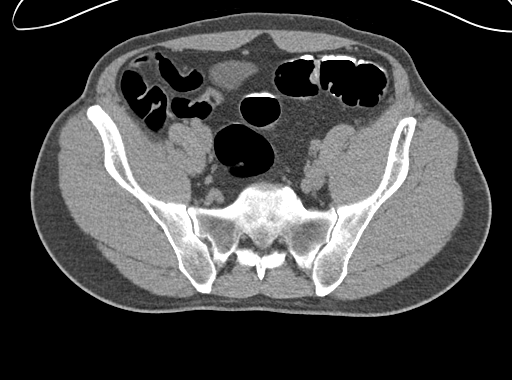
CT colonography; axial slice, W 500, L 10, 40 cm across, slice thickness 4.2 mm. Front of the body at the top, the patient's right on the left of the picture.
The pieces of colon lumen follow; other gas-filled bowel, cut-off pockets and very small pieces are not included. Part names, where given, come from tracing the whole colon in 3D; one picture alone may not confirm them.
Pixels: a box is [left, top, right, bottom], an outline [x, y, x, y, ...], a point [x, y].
Position: prone, as the fluid layers on the anterior side.
The slice lies about 6 cm below the top of the iliac crests. 4 separate pieces of colon lumen.
Sigmoid colon, near the midline, at [215, 125, 272, 173]: 2.5 cm wide, no fluid. Sigmoid colon, near the midline, at [241, 93, 278, 125]: 2.4 cm wide, 5% of it is fluid, contrast-tagged, about 790 HU, up to 4 mm deep, fluid at [255, 93, 271, 97]. Sigmoid colon, on the patient's left, at [276, 55, 316, 95]: 2.0 cm wide, about 5% fluid, contrast-tagged, about 1040 HU, up to 5 mm deep, fluid at [299, 55, 312, 61]. Sigmoid colon, on the patient's left, at [321, 56, 384, 104]: 3.0 cm wide, fluid fills about 10%, contrast-tagged, about 720 HU, fluid at [321, 56, 366, 65].
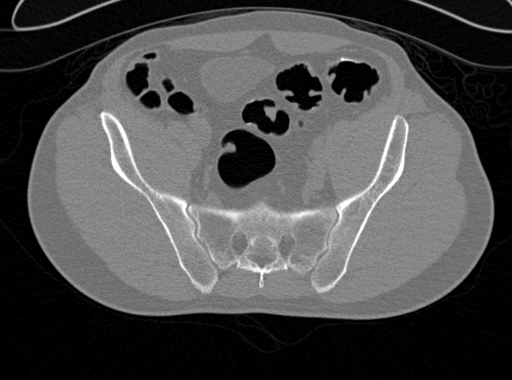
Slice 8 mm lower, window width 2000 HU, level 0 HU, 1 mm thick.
Colon lumen: 4 pieces.
Sigmoid colon, near the midline, at [218, 130, 274, 186]: 3.0 cm wide, filled with gas. Sigmoid colon, near the midline, at outline [263, 100, 272, 101, 274, 104, 264, 104, 262, 107, 264, 115, 270, 121, 275, 121, 278, 111, 282, 111, 287, 115, 287, 128, 283, 132, 265, 132, 260, 129, 258, 124, 254, 121, 245, 121, 243, 119, 243, 111, 248, 104]: 1.4 cm wide, gas-filled, no fluid. Sigmoid colon, on the patient's left, at outline [301, 64, 311, 77, 317, 78, 321, 86, 320, 90, 313, 88, 308, 90, 307, 95, 309, 97, 319, 95, 320, 99, 314, 103, 315, 105, 306, 109, 301, 108, 298, 102, 287, 99, 286, 97, 295, 95, 293, 91, 287, 88, 278, 88, 276, 82, 277, 76, 280, 73]: 2.0 cm wide, no fluid. Sigmoid colon, on the patient's left, at outline [340, 58, 351, 58, 361, 61, 362, 64, 375, 70, 377, 80, 368, 90, 366, 88, 362, 91, 362, 98, 359, 101, 345, 100, 344, 96, 347, 91, 345, 87, 339, 93, 332, 87, 336, 73, 333, 71, 329, 74, 329, 72, 340, 63]: 2.4 cm wide, a little fluid, contrast-tagged, about 230 HU, up to 4 mm deep, fluid at [349, 59, 361, 63].
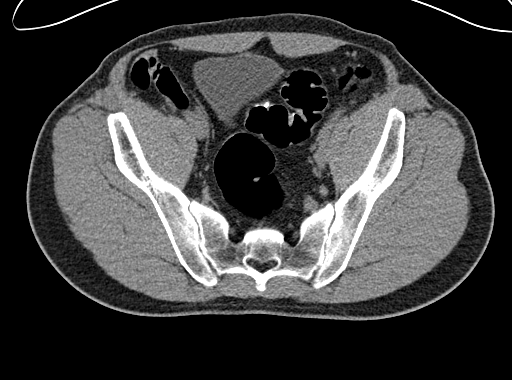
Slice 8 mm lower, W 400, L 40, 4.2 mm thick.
The open lumen of the colon shows in 3 places.
Sigmoid colon near the rectum, near the midline, at [215, 135, 275, 209]: 3.3 cm wide, filled with gas. Sigmoid colon, near the midline, at outline [274, 106, 282, 107, 285, 110, 285, 123, 289, 130, 293, 128, 295, 116, 297, 116, 307, 126, 306, 134, 297, 140, 291, 139, 285, 144, 278, 144, 267, 138, 263, 131, 247, 127, 247, 120, 255, 108, 264, 108, 265, 112, 269, 113]: 1.9 cm wide, filled with gas. Sigmoid colon, on the patient's left, at outline [297, 72, 307, 72, 315, 75, 318, 78, 318, 81, 309, 81, 307, 83, 308, 87, 312, 90, 320, 89, 324, 92, 320, 95, 322, 100, 325, 99, 324, 105, 321, 108, 313, 108, 310, 111, 312, 116, 317, 117, 314, 119, 310, 118, 305, 113, 305, 109, 302, 106, 293, 105, 289, 102, 291, 99, 282, 94, 283, 88, 288, 89, 291, 86, 290, 78]: 1.7 cm wide, gas only.